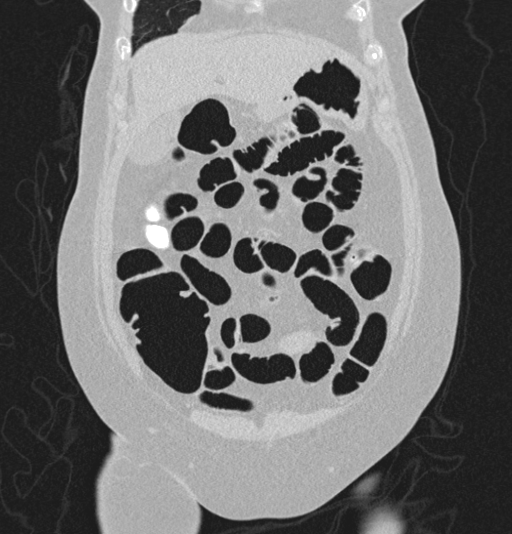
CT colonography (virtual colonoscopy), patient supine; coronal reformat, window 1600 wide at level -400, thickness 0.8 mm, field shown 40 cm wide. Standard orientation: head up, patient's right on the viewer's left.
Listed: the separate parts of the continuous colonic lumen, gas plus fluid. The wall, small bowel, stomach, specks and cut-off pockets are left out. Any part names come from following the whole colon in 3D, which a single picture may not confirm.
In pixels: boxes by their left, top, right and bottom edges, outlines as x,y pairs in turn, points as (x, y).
Colon lumen: 8 pieces.
Ascending colon near the cecum, on the patient's right, at (l=117, t=249, r=161, b=280): 1.9 cm wide, gas only. Cecum near the ascending colon, on the patient's right, at (l=120, t=272, r=209, b=393): 5.0 cm wide, no fluid. Transverse colon, on the patient's right, at (l=146, t=224, r=167, b=247): 1.4 cm wide, filled with fluid, contrast-tagged, about 770 HU. Transverse colon, on the patient's right, at (l=147, t=208, r=159, b=220): 0.9 cm wide, filled with fluid, tagged bright, near 730 HU. Right colic (hepatic) flexure, on the patient's right, at (l=178, t=99, r=235, b=153): 3.0 cm wide, filled with gas. Sigmoid colon, on the patient's left, at outline (347,359,367,370,367,375,364,380,355,381,357,386,352,391,335,394,333,390,334,378,338,373,343,373,342,366): 1.6 cm wide, filled with gas. Sigmoid colon, on the patient's left, at outline (375,313,382,316,384,319,385,337,376,360,369,365,350,353,359,339,369,316): 1.9 cm wide, no fluid. Transverse colon, on the patient's left, at (l=351, t=255, r=390, b=299): 2.6 cm wide, filled with gas.